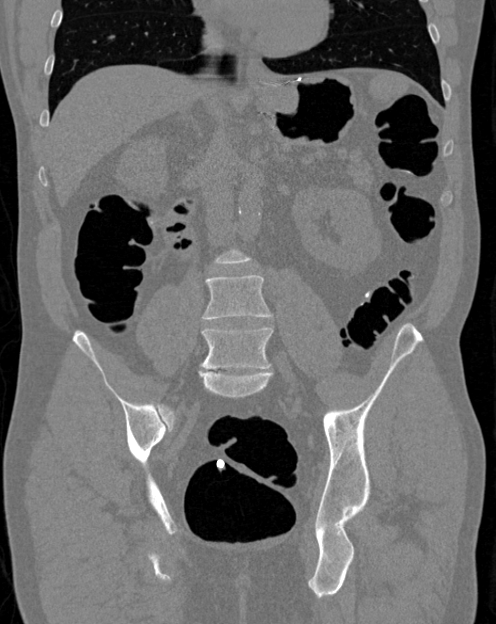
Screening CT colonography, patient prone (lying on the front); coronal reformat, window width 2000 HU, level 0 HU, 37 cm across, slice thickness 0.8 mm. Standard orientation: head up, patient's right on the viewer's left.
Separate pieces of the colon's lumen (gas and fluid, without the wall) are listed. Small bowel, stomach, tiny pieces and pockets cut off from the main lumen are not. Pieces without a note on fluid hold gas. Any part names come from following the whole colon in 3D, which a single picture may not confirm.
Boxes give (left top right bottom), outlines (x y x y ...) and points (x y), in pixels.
The open lumen of the colon shows in 7 places.
1. Ascending colon near the right colic (hepatic) flexure, on the patient's right: (75 195 152 321); 3.8 cm wide.
2. Rectum, across the midline: (185 461 295 542); 5.1 cm wide; gas-filled; some tagged residue lies along the wall.
3. Rectosigmoid region, near the midline: outline (226 416 241 420 258 417 283 429 296 455 291 473 295 478 292 485 275 483 276 475 264 477 229 457 225 450 237 442 236 436 218 445 209 441 209 431 214 423); 3.8 cm wide.
4. Descending colon near the sigmoid colon, on the patient's left: outline (396 278 406 285 410 301 405 302 399 297 398 302 403 308 391 320 386 314 381 315 386 325 380 332 375 329 372 331 375 335 372 344 365 348 350 336 348 324 359 307 371 302 375 290 385 287 395 293 389 281); 2.0 cm wide.
5. Descending colon running into the left colic (splenic) flexure, on the patient's left: (376 95 437 175); 3.0 cm wide.
6. Descending colon, on the patient's left: (380 183 395 200); 1.0 cm wide.
7. Descending colon, on the patient's left: outline (402 187 404 188 404 195 419 198 428 203 433 209 433 216 430 214 428 217 428 221 433 222 433 226 428 233 410 241 406 241 401 237 391 221 393 212 389 210 398 201 398 193); 2.7 cm wide.